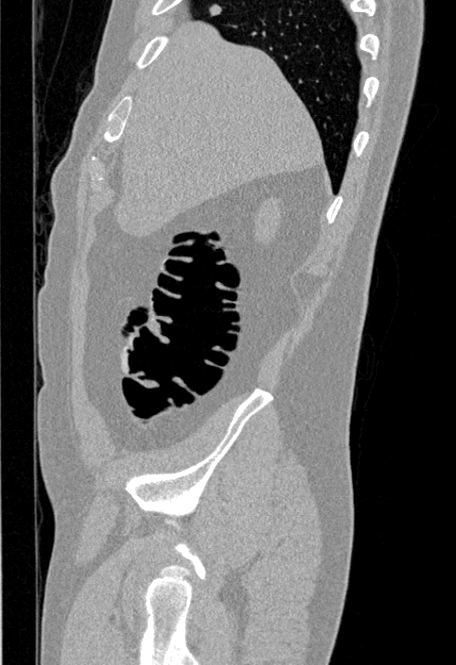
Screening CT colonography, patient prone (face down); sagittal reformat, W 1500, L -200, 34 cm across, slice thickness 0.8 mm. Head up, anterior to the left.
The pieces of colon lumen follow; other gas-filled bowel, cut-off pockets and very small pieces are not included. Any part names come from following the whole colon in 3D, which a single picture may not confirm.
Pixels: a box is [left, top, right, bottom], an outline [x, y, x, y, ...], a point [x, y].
The plane lies 11 cm right of the midline. One piece of colon lumen.
1. Stretch from the ascending colon to the cecum: outline [190, 232, 215, 233, 217, 239, 204, 243, 222, 250, 224, 260, 215, 264, 230, 264, 238, 273, 234, 287, 214, 282, 236, 294, 234, 300, 221, 299, 234, 304, 221, 310, 238, 316, 230, 324, 239, 329, 226, 331, 236, 335, 235, 345, 210, 348, 227, 356, 224, 365, 203, 359, 221, 369, 206, 392, 172, 376, 193, 400, 176, 405, 167, 397, 170, 404, 162, 410, 140, 417, 124, 394, 123, 379, 150, 389, 160, 384, 139, 378, 146, 375, 142, 369, 125, 370, 124, 348, 143, 327, 160, 343, 170, 343, 157, 320, 170, 325, 173, 319, 157, 314, 153, 290, 182, 297, 159, 285, 158, 278, 162, 273, 184, 279, 166, 262, 194, 260, 169, 254, 195, 242, 174, 242]; 3.9 cm wide; a little fluid, tagged bright, near 220 HU, up to 6 mm deep, fluid at [124, 342, 133, 349] and [122, 352, 129, 370].